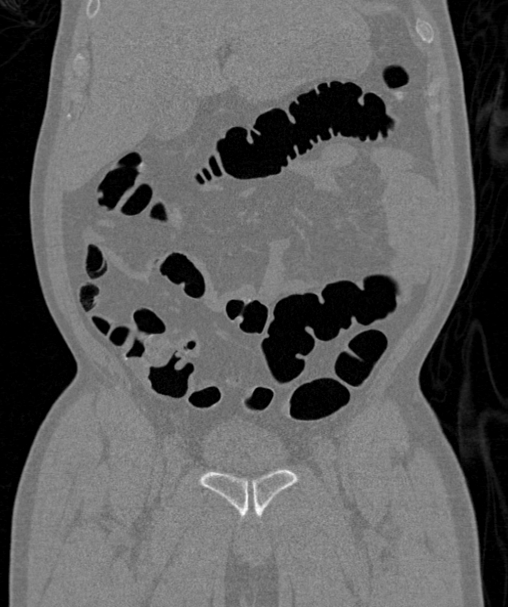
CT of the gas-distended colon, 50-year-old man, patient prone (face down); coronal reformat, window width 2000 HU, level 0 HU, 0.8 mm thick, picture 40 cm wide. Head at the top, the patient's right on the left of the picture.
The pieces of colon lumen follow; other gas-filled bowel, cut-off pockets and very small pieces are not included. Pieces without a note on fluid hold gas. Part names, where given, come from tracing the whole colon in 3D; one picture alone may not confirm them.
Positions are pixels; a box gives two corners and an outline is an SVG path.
The open lumen of the colon shows in 13 places.
1. Transverse colon near the hepatic flexure, on the patient's right: outline M132 153L138 155L140 160L134 166L137 173L133 183L123 191L112 208L100 204L99 200L104 197L103 190L99 188L100 184L109 172L123 167L124 166L119 163V161Z; 1.8 cm wide.
2. Cecum, on the patient's right: x1=110 y1=328 x2=127 y2=344; 1.1 cm wide.
3. Transverse colon, on the patient's right: outline M143 184L147 185L151 190V195L147 204L139 212L134 214H127L123 212L122 208L124 205L136 190Z; 1.4 cm wide.
4. Cecum, on the patient's right: x1=127 y1=340 x2=143 y2=356; 0.9 cm wide.
5. Cecum, on the patient's right: x1=134 y1=309 x2=164 y2=333; 1.6 cm wide.
6. Colon, on the patient's right: outline M173 355L176 358H179L173 364V369L177 372L186 364H192V371L186 379V389L181 396H172L158 392L153 388L149 378L151 367L158 368L165 366Z; 2.1 cm wide.
7. Transverse colon, on the patient's right: x1=151 y1=204 x2=164 y2=219; 0.9 cm wide.
8. Transverse colon, on the patient's right: x1=209 y1=157 x2=220 y2=175; 0.5 cm wide.
9. Transverse colon, on the patient's left: outline M331 82L357 86L361 106L365 94L381 99L391 120L386 135L379 129L375 138L367 134L362 140L339 130L335 135L330 126V137L318 133L301 154L294 143L295 156L287 154L276 173L240 178L225 170L217 145L229 130L244 129L252 144L251 131L261 134L254 127L257 119L274 109L295 124L291 103L312 90L318 95V86L329 88Z; 3.2 cm wide.
10. Sigmoid colon, on the patient's left: outline M375 275L387 277L394 284L393 309L366 325L352 314L348 327H341L327 340L318 338L313 328L305 326L313 346L306 354H294L303 360L302 369L290 380H278L262 346L270 336L268 330L277 303L292 295L313 294L323 304L322 292L328 285L350 281L363 291L364 280Z; 2.8 cm wide.
11. Sigmoid colon, on the patient's left: x1=290 y1=379 x2=349 y2=419; 2.8 cm wide.
12. Sigmoid colon, on the patient's left: outline M370 330L380 332L385 337L386 345L373 362L367 376L357 385H352L336 373V361L343 352L362 361L363 359L349 346V343L359 334Z; 2.2 cm wide.
13. Left colic (splenic) flexure, on the patient's left: x1=384 y1=67 x2=407 y2=87; 1.5 cm wide.